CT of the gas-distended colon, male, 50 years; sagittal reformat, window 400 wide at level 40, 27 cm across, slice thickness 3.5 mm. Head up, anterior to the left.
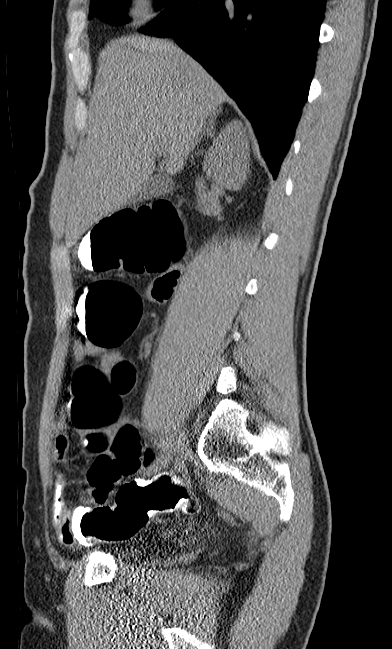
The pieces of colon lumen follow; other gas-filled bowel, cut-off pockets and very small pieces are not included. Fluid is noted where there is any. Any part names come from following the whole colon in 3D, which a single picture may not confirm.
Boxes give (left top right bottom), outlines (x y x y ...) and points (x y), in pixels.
The fluid lies against the anterior wall of the bowel, so the patient is prone (face down).
The plane lies 4 cm right of the midline. The open lumen of the colon shows in 4 places.
Cecum at (70 370 117 426): 2.6 cm wide. Transverse colon at (76 282 141 346): 4.0 cm wide, fluid fills about 15%, tagged (980 HU), up to 10 mm deep, fluid at (76 288 90 336). Transverse colon running into the right colic (hepatic) flexure at (79 201 183 271): 3.6 cm wide, 5% of it is fluid, tagged (1580 HU), up to 10 mm deep, fluid at (79 234 93 269). Cecum at (89 440 104 450): 0.6 cm wide.